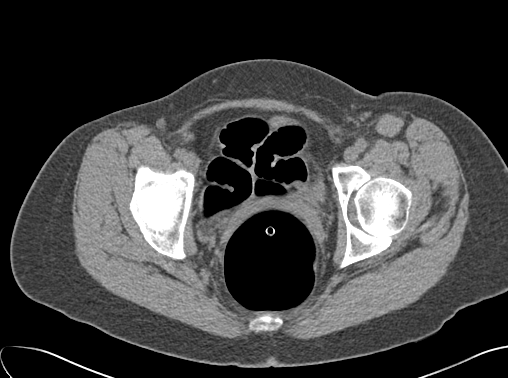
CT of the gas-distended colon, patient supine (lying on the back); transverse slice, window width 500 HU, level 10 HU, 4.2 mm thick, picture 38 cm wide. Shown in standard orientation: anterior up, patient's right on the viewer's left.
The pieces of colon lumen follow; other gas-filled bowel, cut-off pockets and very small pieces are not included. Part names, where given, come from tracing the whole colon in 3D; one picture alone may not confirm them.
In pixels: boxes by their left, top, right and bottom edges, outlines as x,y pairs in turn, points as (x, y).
Height: about 14 cm below the top of the iliac crests. Colon lumen: one piece.
1. Rectum, near the midline: (l=225, t=213, r=313, b=308); 6.4 cm wide; filled with gas.